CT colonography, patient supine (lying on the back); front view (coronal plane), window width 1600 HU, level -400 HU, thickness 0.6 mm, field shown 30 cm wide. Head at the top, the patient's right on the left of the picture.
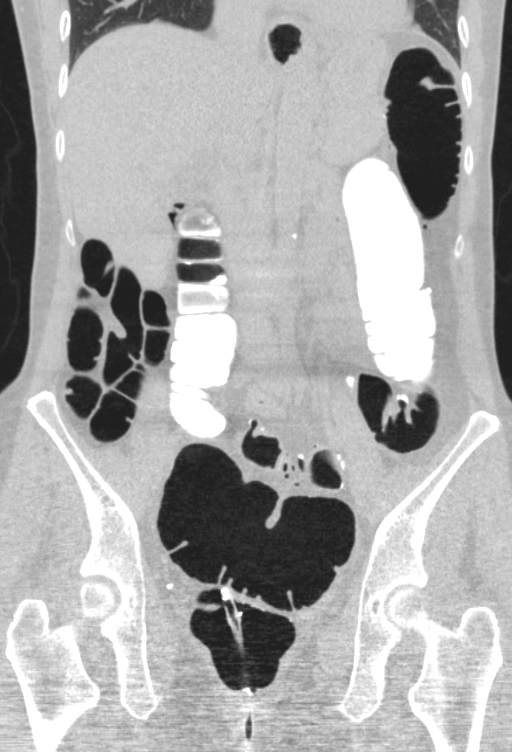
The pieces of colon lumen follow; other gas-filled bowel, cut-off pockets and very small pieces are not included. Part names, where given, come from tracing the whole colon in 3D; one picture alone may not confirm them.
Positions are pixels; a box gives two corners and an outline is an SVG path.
9 separate pieces of colon lumen.
1. Ascending colon near the cecum, across the midline: outline M195 444L224 453L239 471L242 485L260 482L275 492L277 498L263 523L268 530L278 524L284 501L290 497H321L346 505L353 519L352 546L344 562L331 566L333 577L312 603L296 607L289 588L285 595L290 609L276 607L259 593L251 596L246 587L240 591L232 587L233 577L222 583L227 570L224 563L212 583L190 576L173 561L172 553L186 547L189 541L184 539L167 548L160 535L159 515L165 486L178 456Z; 4.8 cm wide; gas only.
2. Ascending colon near the hepatic flexure, on the patient's right: x1=170 y1=211 x2=236 y2=436; 3.4 cm wide; fluid-filled, almost no gas, tagged bright, near 1750 HU.
3. Rectum, near the midline: outline M237 603L283 616L293 627V640L278 657L271 680L262 687L248 685L251 675L247 670L242 671L239 683L244 684L239 688L226 684L211 649L192 630L196 610L213 612L222 607L235 642L233 647L244 657L248 648L244 647V612L238 609Z; 2.7 cm wide; filled with gas.
4. Rectum, near the midline: x1=199 y1=589 x2=222 y2=603; 0.8 cm wide; no fluid.
5. Sigmoid colon, near the midline: x1=243 y1=431 x2=279 y2=465; 1.5 cm wide; filled with gas.
6. Sigmoid colon, on the patient's left: outline M317 453L318 457L324 460L331 467V469L335 471L338 475V487H328L327 485L318 484L314 480L315 478L313 472V459Z; 1.1 cm wide; no fluid.
7. Transverse colon, on the patient's left: x1=343 y1=159 x2=434 y2=383; 4.0 cm wide; filled with fluid, contrast-tagged, about 900 HU.
8. Junction of the sigmoid and descending colon, on the patient's left: outline M362 374L382 379L389 388L380 415V432L384 436L389 419L394 425L402 411L403 420L407 425H412V411L421 410L417 404L420 397L429 394L434 399L436 417L433 430L421 446L398 451L376 439L377 433L369 425L359 403V379Z; 1.6 cm wide; gas only.
9. Descending colon running into the splenic flexure, on the patient's left: x1=386 y1=49 x2=460 y2=217; 3.7 cm wide; no fluid.